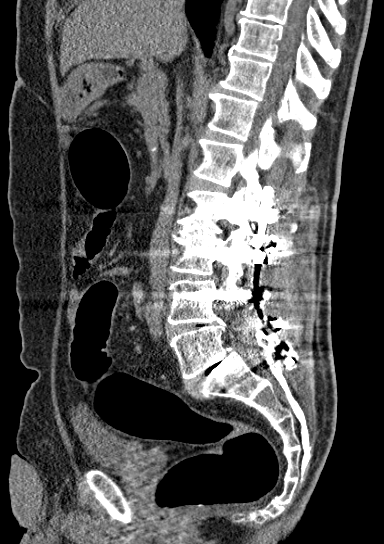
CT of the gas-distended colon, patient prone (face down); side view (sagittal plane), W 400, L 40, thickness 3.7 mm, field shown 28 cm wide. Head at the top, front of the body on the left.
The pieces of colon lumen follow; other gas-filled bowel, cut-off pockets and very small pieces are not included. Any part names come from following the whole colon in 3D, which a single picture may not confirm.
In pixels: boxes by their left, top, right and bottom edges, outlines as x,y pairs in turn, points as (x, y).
The plane lies in the midline. 4 separate pieces of colon lumen.
1. Transverse colon: (l=70, t=130, r=128, b=206); 4.0 cm wide; gas only.
2. Sigmoid colon: (l=72, t=282, r=116, b=379); 2.3 cm wide; gas-filled, no fluid.
3. Sigmoid colon near the rectum: outline (119,375,169,393,191,413,225,426,227,431,214,440,185,441,143,437,116,427,98,412,96,398,104,381); 3.8 cm wide; gas-filled, no fluid.
4. Rectum: (l=158, t=434, r=276, b=505); 4.1 cm wide; filled with gas.